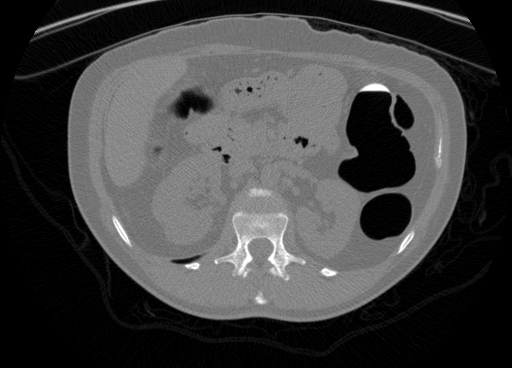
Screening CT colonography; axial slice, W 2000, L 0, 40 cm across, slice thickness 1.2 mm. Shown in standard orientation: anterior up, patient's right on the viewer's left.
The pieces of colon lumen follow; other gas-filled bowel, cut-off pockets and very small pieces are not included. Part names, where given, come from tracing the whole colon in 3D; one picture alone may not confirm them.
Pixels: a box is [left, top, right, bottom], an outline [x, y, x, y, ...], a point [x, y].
Patient prone: fluid settles along the anterior wall.
Height: about 11 cm above the top of the iliac crests. Colon lumen: 4 pieces.
Transverse colon near the right colic (hepatic) flexure, on the patient's right, at outline [185, 94, 192, 94, 194, 97, 197, 96, 204, 100, 206, 99, 207, 105, 205, 109, 194, 109, 190, 106, 187, 110, 187, 114, 185, 116, 182, 116, 177, 111, 177, 104, 183, 101, 183, 95]: 0.9 cm wide, gas-filled, no fluid. Transverse colon, on the patient's left, at outline [373, 83, 388, 89, 390, 122, 409, 146, 414, 171, 402, 184, 364, 191, 340, 176, 339, 168, 343, 161, 359, 155, 347, 135, 347, 122, 356, 96]: 4.1 cm wide, fluid fills about 5%, tagged (1060 HU), up to 9 mm deep, fluid at [360, 83, 388, 93]. Descending colon, on the patient's left, at [360, 194, 410, 239]: 3.3 cm wide, no fluid. Transverse colon, on the patient's left, at outline [397, 96, 400, 97, 406, 104, 411, 113, 412, 123, 410, 126, 406, 128, 397, 122, 394, 114]: 1.3 cm wide, no fluid.